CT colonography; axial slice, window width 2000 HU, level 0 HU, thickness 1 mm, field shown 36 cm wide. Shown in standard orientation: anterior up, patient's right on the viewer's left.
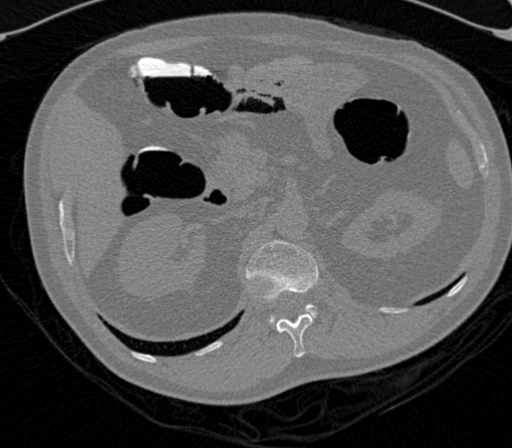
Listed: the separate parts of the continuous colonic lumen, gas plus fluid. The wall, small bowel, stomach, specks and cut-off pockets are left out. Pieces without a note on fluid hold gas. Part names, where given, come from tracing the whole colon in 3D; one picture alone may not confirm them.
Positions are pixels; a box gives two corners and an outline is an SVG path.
The fluid lies against the front wall of the bowel, so the patient is prone.
Height: about 12 cm above the iliac crests. The open lumen of the colon shows in 3 places.
| Part | Side | Place | Width | Content |
| --- | --- | --- | --- | --- |
| colon | on the patient's right | outline M150 146L162 147L177 155L180 167L188 163L198 168L204 179L203 189L191 197H168L144 192L141 196L149 203L136 212L125 214L122 204L131 194L122 176L123 168L132 155L131 169L134 171L141 150Z | 3.2 cm | under 5% fluid, tagged bright, near 730 HU, up to 6 mm deep, fluid at x1=141 y1=146 x2=166 y2=153 |
| colon | on the patient's right | x1=144 y1=57 x2=230 y2=116 | 3.2 cm | about 30% fluid, tagged bright, near 900 HU, up to 16 mm deep, fluid at x1=144 y1=57 x2=210 y2=78 |
| colon | on the patient's left | x1=334 y1=99 x2=407 y2=163 | 4.0 cm | gas |